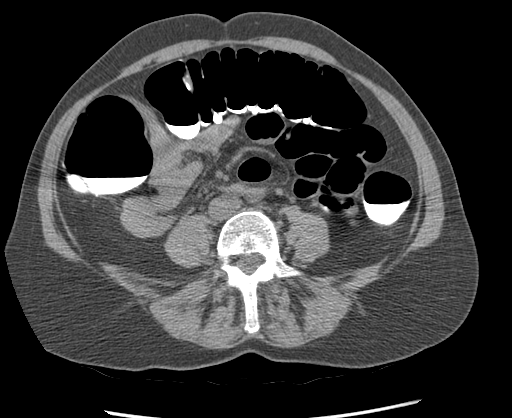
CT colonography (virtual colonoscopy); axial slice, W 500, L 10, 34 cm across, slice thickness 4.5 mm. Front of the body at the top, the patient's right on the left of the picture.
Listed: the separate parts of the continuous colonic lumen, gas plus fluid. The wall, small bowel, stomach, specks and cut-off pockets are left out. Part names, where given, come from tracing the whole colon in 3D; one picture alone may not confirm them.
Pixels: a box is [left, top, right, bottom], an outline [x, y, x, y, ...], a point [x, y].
Position: supine (lying on the back), as the fluid layers on the posterior side.
Height: at the iliac crests. The open lumen of the colon shows in 3 places.
1. Ascending colon near the cecum, on the patient's right: [65, 97, 151, 194]; 4.7 cm wide; about 15% fluid, tagged bright, near 1160 HU, up to 14 mm deep, fluid at [83, 174, 146, 194].
2. Transverse colon, across the midline: outline [225, 49, 235, 61, 239, 51, 249, 50, 258, 64, 269, 51, 274, 57, 293, 54, 304, 65, 313, 63, 320, 77, 329, 67, 356, 95, 364, 116, 348, 126, 322, 124, 311, 111, 310, 122, 294, 121, 276, 101, 277, 109, 227, 110, 215, 122, 210, 105, 210, 119, 194, 136, 177, 135, 150, 101, 148, 80, 181, 63, 179, 81, 196, 105, 189, 62, 197, 63, 204, 83, 202, 62, 215, 53, 221, 64]; 3.4 cm wide; 5% of it is fluid, contrast-tagged, about 1300 HU, up to 12 mm deep, fluid at [214, 103, 269, 122], [295, 116, 310, 122] and [167, 121, 206, 138].
3. Descending colon near the sigmoid colon, on the patient's left: [365, 173, 409, 223]; 2.6 cm wide; 40% of it is fluid, tagged (1180 HU), up to 17 mm deep, fluid at [365, 198, 407, 223].